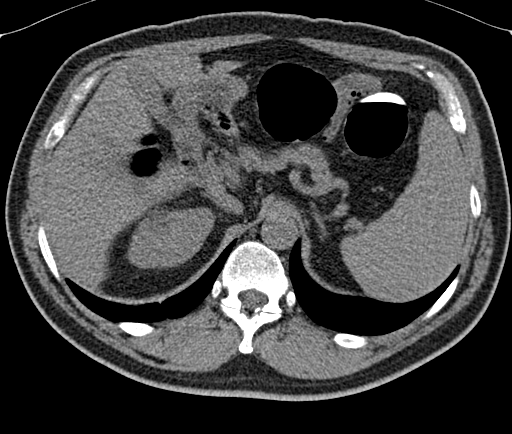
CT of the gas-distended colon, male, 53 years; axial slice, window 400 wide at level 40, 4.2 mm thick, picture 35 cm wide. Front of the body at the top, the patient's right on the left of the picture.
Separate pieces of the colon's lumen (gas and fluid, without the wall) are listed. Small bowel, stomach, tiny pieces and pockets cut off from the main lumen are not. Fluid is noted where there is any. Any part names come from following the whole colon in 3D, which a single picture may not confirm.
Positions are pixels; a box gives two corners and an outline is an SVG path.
The fluid lies against the front wall of the bowel, so the patient is prone.
Height: about 16 cm above the iliac crests. 2 separate pieces of colon lumen.
1. Transverse colon, on the patient's left: x1=259 y1=65 x2=335 y2=139; 4.6 cm wide.
2. Descending colon near the splenic flexure, on the patient's left: x1=346 y1=93 x2=406 y2=155; 3.7 cm wide; about 15% fluid, contrast-tagged, about 600 HU, up to 10 mm deep, fluid at x1=360 y1=93 x2=403 y2=106.